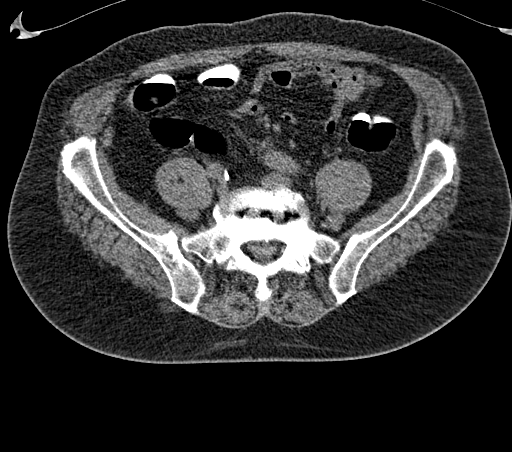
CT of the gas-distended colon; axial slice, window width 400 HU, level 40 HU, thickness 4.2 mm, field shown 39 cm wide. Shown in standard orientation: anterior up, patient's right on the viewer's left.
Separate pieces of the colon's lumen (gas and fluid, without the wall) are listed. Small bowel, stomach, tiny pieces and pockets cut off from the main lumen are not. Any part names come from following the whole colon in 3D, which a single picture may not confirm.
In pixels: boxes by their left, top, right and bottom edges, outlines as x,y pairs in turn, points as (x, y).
Patient prone (lying on the front): fluid settles along the anterior wall.
Level: about 4 cm below the iliac crests. The open lumen of the colon shows in 5 places.
Loop of colon, on the patient's right, at outline (157,75,168,76,173,81,173,91,165,101,162,94,143,95,139,98,147,104,147,106,145,109,142,109,135,101,138,93,137,90,144,81): 1.5 cm wide, 30% of it is fluid, tagged (650 HU), up to 8 mm deep, fluid at (l=143, t=75, r=173, b=85). Loop of colon, on the patient's right, at (l=153, t=121, r=192, b=146): 1.7 cm wide, no fluid. Loop of colon, on the patient's right, at (l=196, t=130, r=215, b=147): 1.0 cm wide, no fluid. Loop of colon, on the patient's right, at (l=204, t=65, r=233, b=84): 1.4 cm wide, 75% of it is fluid, tagged bright, near 740 HU, up to 12 mm deep, fluid at (l=204, t=65, r=233, b=80). Loop of colon, on the patient's left, at (l=349, t=113, r=391, b=149): 1.5 cm wide, about 15% fluid, tagged (1290 HU), up to 8 mm deep, fluid at (l=354, t=113, r=369, b=122) and (l=375, t=118, r=387, b=124).